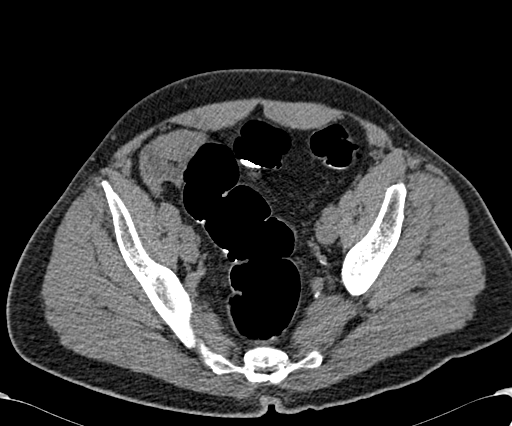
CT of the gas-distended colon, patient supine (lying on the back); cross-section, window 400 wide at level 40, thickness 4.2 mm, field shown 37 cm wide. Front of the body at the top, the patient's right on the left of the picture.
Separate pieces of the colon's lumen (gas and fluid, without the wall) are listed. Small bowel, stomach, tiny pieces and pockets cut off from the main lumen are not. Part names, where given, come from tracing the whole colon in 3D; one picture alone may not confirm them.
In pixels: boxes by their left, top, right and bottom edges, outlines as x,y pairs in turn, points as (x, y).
Level: about 10 cm below the iliac crests. 3 separate pieces of colon lumen.
1. Sigmoid colon near the rectum, across the midline: outline (209,144,226,147,236,167,235,182,219,196,225,199,237,187,246,187,269,210,262,221,275,219,291,232,291,250,279,259,288,261,296,270,297,299,285,325,268,336,249,335,239,327,232,313,235,297,241,298,244,292,232,284,231,273,235,267,247,265,250,258,231,259,231,251,207,229,208,220,196,218,185,204,185,173,201,148); 4.0 cm wide; gas-filled; some tagged residue lies along the wall.
2. Sigmoid colon, near the midline: outline (252,122,263,124,284,134,287,138,286,148,282,149,272,137,268,139,268,147,278,156,277,163,272,166,261,165,247,158,240,158,237,154,235,143,238,139,244,141,247,139,247,134,242,131,244,127); 1.8 cm wide; gas, with bright residue at its wall.
3. Sigmoid colon, on the patient's left: outline (330,127,338,127,342,130,343,133,338,135,338,141,340,143,348,143,352,147,356,146,351,149,348,161,343,165,333,164,330,161,329,153,326,150,322,153,316,153,312,148,313,136); 1.5 cm wide; no fluid.